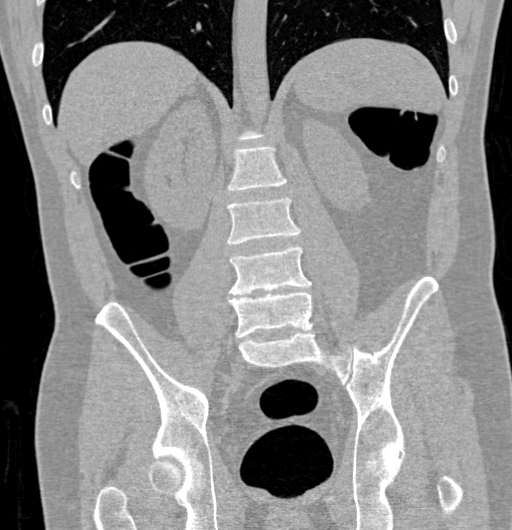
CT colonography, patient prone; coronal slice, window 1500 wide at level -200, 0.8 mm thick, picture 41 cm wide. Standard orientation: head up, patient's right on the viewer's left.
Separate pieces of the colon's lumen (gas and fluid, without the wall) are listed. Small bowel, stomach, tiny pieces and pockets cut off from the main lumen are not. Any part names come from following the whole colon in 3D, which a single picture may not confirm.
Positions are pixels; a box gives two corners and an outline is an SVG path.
The open lumen of the colon shows in 7 places.
| Part | Side | Place | Width | Content |
| --- | --- | --- | --- | --- |
| hepatic flexure running into the ascending colon | on the patient's right | outline M101 154L127 162L128 185L122 189L149 211L153 218L150 226H160L168 246L164 252L130 263H125L118 255L90 188V168Z | 3.7 cm | gas-filled, no fluid |
| hepatic flexure | on the patient's right | x1=110 y1=141 x2=132 y2=157 | 1.1 cm | no fluid |
| ascending colon | on the patient's right | outline M163 258H168V265L164 269L142 276L136 274L131 269V267L134 265L146 264Z | 0.9 cm | gas only |
| ascending colon near the cecum | on the patient's right | x1=146 y1=273 x2=169 y2=287 | 1.0 cm | no fluid |
| rectum | near the midline | x1=240 y1=425 x2=332 y2=497 | 5.4 cm | gas-filled, no fluid |
| rectosigmoid region | near the midline | x1=260 y1=380 x2=317 y2=418 | 2.8 cm | no fluid |
| descending colon | on the patient's left | x1=349 y1=108 x2=436 y2=169 | 3.6 cm | gas only |